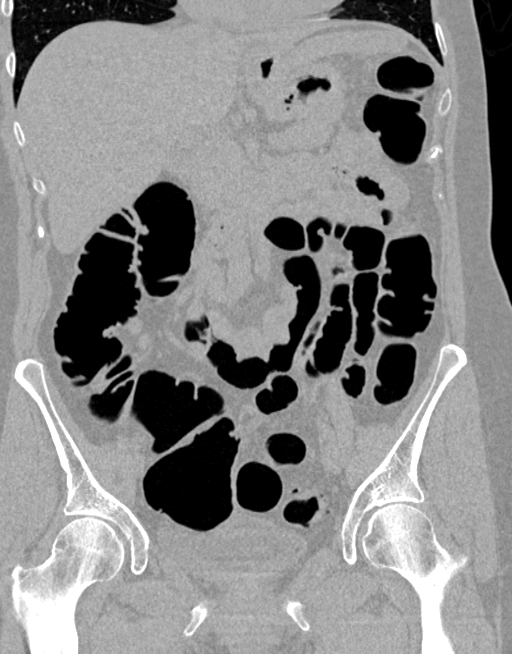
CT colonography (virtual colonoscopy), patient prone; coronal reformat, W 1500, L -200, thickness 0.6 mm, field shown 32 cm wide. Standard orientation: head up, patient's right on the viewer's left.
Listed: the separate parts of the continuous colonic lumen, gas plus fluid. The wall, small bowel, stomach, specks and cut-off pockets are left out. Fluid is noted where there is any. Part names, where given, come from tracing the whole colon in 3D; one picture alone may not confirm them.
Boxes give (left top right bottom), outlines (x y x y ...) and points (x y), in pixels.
Colon lumen: 14 pieces.
1. Ascending colon near the hepatic flexure, on the patient's right: outline (96 233 132 244 126 270 135 276 133 287 138 289 139 297 134 299 134 314 101 331 103 338 118 340 119 355 109 364 105 362 87 383 77 384 87 378 83 374 70 377 64 371 63 363 73 361 56 350 54 335 59 317 68 311 66 303 73 295 77 276 83 273 79 266 81 255 88 254 86 244); 3.7 cm wide.
2. Ascending colon near the cecum, on the patient's right: outline (129 371 131 374 115 384 109 392 111 394 116 392 118 388 125 387 128 381 132 380 129 393 116 416 111 419 104 415 100 416 94 412 90 405 92 402 92 395 102 394 114 380); 1.4 cm wide.
3. Hepatic flexure, on the patient's right: outline (116 214 122 216 134 229 133 237 129 234 111 231 110 229 101 227 104 227 107 221 113 215); 1.0 cm wide.
4. Ascending colon near the cecum, on the patient's right: (107 357 130 378); 0.5 cm wide.
5. Cecum near the ascending colon, on the patient's right: outline (148 371 170 376 175 387 188 381 193 385 194 401 202 387 213 390 222 401 218 412 160 452 153 450 155 436 133 410 138 380); 3.3 cm wide.
6. Hepatic flexure, on the patient's right: (134 183 194 296); 3.0 cm wide.
7. Cecum, on the patient's right: outline (224 417 233 426 227 434 236 442 239 440 228 475 231 510 212 528 191 528 174 520 161 507 156 510 150 505 144 479 161 458 187 447 196 435 205 433); 4.7 cm wide.
8. Sigmoid colon, near the midline: (237 462 281 511); 2.7 cm wide.
9. Sigmoid colon, near the midline: (268 434 304 462); 1.8 cm wide.
10. Sigmoid colon, on the patient's left: outline (311 498 315 498 317 508 309 519 304 523 305 525 301 522 289 521 286 519 284 516 284 511 289 503 306 503); 1.2 cm wide.
11. Transverse colon near the left colic (splenic) flexure, on the patient's left: (364 95 424 163); 2.6 cm wide.
12. Sigmoid-descending junction, on the patient's left: (374 344 415 403); 2.2 cm wide.
13. Left colic (splenic) flexure, on the patient's left: (378 56 432 90); 2.0 cm wide.
14. Transverse colon, on the patient's left: (378 235 435 336); 2.6 cm wide.